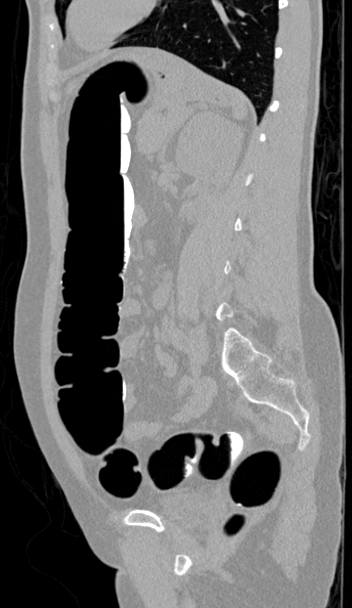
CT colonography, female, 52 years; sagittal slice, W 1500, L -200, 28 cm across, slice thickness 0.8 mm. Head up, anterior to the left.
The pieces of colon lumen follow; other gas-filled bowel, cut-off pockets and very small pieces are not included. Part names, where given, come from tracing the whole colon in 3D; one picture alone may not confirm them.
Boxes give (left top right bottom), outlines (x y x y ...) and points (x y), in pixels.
The fluid lies against the back wall of the bowel, so the patient is supine (lying on the back).
The plane lies 4 cm left of the midline. Colon lumen: 6 pieces.
Transverse colon near the left colic (splenic) flexure at outline (117 61 134 64 146 83 138 101 129 100 125 90 118 94 130 122 124 174 133 210 127 265 117 274 122 295 115 303 116 331 100 337 117 344 117 363 102 371 119 373 125 408 114 442 91 453 60 415 59 390 73 384 60 385 55 375 58 359 73 354 58 346 60 315 72 305 64 300 62 279 72 230 67 146 79 91 91 75): 5.1 cm wide, 5% of it is fluid, contrast-tagged, about 1100 HU, up to 12 mm deep, fluid at (119 105 133 269). Sigmoid colon at (99 449 140 496): 2.5 cm wide, gas-filled, no fluid. Sigmoid colon at outline (182 434 191 434 194 437 192 457 188 454 183 457 181 469 183 477 181 480 170 487 160 488 156 485 148 469 151 455 156 450 160 450 169 439): 2.6 cm wide, gas-filled; some tagged residue lies along the wall. Sigmoid colon at (199 434 228 478): 2.2 cm wide, gas, with bright residue at its wall. Rectum near the sigmoid colon at (225 515 243 533): 1.0 cm wide, filled with gas. Rectosigmoid region at (231 451 279 506): 3.3 cm wide, gas only.